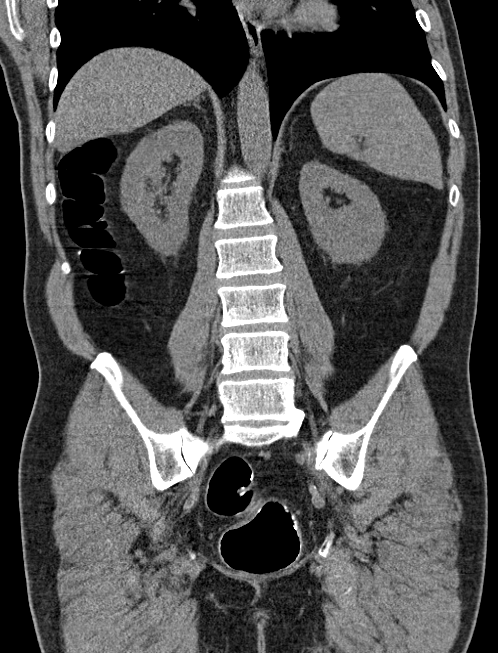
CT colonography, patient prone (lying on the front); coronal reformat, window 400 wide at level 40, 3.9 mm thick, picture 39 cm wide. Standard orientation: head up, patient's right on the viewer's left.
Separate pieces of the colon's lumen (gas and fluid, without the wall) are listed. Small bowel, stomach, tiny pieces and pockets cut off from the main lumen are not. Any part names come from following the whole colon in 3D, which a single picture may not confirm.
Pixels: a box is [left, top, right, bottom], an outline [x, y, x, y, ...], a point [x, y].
The open lumen of the colon shows in 8 places.
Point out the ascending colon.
Right colic (hepatic) flexure running into the ascending colon, on the patient's right, [60, 170, 102, 202], 2.1 cm wide, gas only; on the patient's right, [64, 202, 101, 226], 1.6 cm wide, no fluid; on the patient's right, [71, 229, 111, 246], 1.4 cm wide, no fluid; on the patient's right, [82, 251, 119, 272], 1.7 cm wide, gas-filled, no fluid; on the patient's right, [91, 275, 122, 303], 2.0 cm wide, no fluid.
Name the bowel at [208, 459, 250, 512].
Rectum near the sigmoid colon, 2.1 cm wide, gas, with bright residue at its wall.
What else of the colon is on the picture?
Right colic (hepatic) flexure, on the patient's right, [60, 140, 112, 171], 2.2 cm wide, no fluid.
Rectum, near the midline, [222, 505, 298, 571], 4.2 cm wide, gas, with bright residue at its wall.